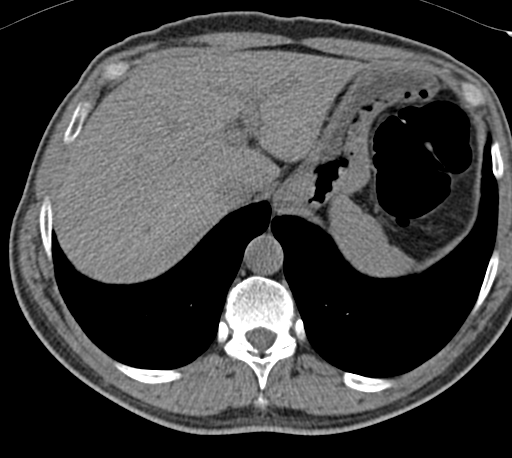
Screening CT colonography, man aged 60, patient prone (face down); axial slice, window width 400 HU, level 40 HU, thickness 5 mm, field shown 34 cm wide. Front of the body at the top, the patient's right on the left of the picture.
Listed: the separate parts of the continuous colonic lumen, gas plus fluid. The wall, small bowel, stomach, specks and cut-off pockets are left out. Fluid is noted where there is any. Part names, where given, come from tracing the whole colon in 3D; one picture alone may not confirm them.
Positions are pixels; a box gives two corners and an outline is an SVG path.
Height: about 17 cm above the iliac crests. Colon lumen: one piece.
1. Splenic flexure, on the patient's left: x1=375 y1=104 x2=469 y2=216; 3.9 cm wide.
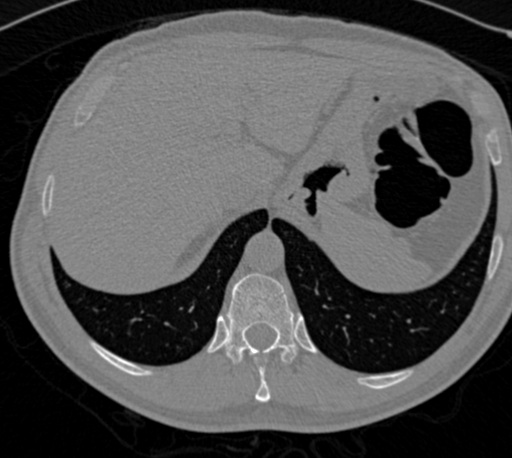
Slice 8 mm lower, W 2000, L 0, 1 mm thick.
Colon lumen: 2 pieces.
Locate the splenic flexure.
On the patient's left, outline M394 128L403 142L420 156L416 157L417 161L433 168L449 184L446 196L438 199V207L405 227L393 224L376 208L379 172L392 167L389 163L376 161V156L384 151L379 139L387 129Z, 3.8 cm wide; on the patient's left, x1=416 y1=101 x2=471 y2=176, 3.4 cm wide.
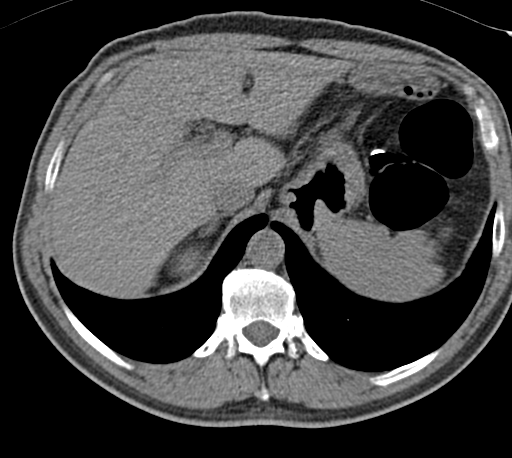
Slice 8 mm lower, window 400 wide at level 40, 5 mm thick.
Colon lumen: 3 pieces.
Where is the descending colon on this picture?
On the patient's left, x1=371 y1=155 x2=396 y2=167, 0.7 cm wide; on the patient's left, x1=371 y1=165 x2=447 y2=228, 3.6 cm wide.
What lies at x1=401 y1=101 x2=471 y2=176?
Splenic flexure, 4.1 cm wide.